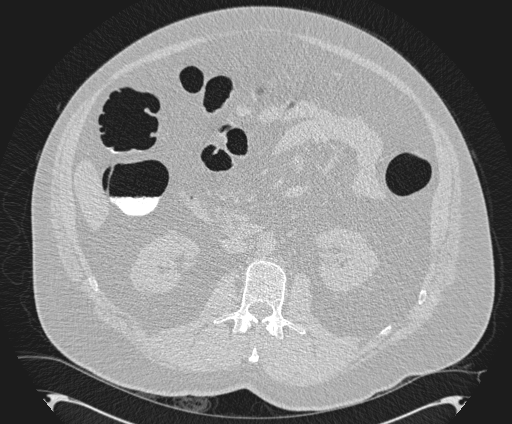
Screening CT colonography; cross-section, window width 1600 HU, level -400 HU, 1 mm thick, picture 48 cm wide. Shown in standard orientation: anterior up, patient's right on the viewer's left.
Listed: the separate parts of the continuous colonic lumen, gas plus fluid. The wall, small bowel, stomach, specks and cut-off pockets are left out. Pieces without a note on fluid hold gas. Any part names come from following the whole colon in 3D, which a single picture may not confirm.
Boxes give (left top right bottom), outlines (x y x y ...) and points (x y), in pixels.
Patient supine: fluid settles along the back wall.
Level: about 8 cm above the top of the iliac crests. The open lumen of the colon shows in 4 places.
| Part | Side | Place | Width | Content |
| --- | --- | --- | --- | --- |
| transverse colon running into the right colic (hepatic) flexure | on the patient's right | (99 88 159 150) | 4.2 cm | gas |
| ascending colon | on the patient's right | (103 168 109 189) | 0.5 cm | gas |
| ascending colon near the right colic (hepatic) flexure | on the patient's right | (109 160 167 214) | 4.6 cm | fluid fills about 30%, contrast-tagged, about 600 HU, up to 19 mm deep, fluid at (110 195 158 214) |
| descending colon | on the patient's left | (386 153 430 195) | 3.6 cm | gas |